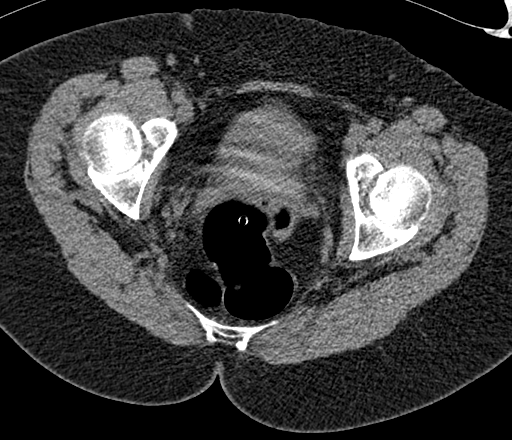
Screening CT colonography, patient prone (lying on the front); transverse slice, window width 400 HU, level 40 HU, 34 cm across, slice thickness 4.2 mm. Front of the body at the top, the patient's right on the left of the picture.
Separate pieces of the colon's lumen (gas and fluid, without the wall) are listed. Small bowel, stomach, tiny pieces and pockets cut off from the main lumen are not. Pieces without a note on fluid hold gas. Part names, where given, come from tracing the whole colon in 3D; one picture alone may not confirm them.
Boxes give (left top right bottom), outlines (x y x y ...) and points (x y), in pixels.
Level: about 12 cm below the iliac crests. The open lumen of the colon shows in 2 places.
Rectosigmoid region at (190 275 218 302): 1.4 cm wide. Rectum, near the midline, at outline (230 206 239 208 236 222 240 228 250 222 250 212 260 218 259 234 268 255 264 265 281 270 290 278 288 299 269 315 240 316 226 305 226 293 238 296 246 281 244 277 234 281 226 278 219 262 210 254 206 234 212 215): 3.2 cm wide.